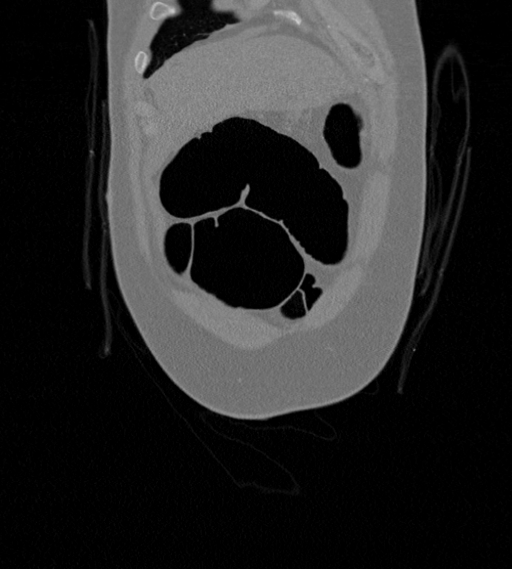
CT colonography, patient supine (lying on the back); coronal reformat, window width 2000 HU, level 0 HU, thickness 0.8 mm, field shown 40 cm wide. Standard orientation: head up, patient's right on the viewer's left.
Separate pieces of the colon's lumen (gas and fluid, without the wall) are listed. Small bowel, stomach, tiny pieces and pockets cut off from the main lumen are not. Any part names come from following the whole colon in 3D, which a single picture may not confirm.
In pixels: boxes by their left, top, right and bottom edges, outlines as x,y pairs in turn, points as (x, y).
Colon lumen: 4 pieces.
1. Colon, across the midline: outline (231,118,253,120,291,138,310,152,318,168,338,184,347,205,346,246,338,261,324,263,316,259,306,252,282,218,278,220,249,207,245,203,250,191,247,182,235,203,215,210,181,217,164,207,160,197,164,170,188,142,199,140,203,133,211,133,215,125); 5.6 cm wide; filled with gas.
2. Colon, on the patient's right: (l=165, t=223, r=190, b=272); 2.0 cm wide; gas only.
3. Colon, across the midline: (l=191, t=208, r=303, b=308); 7.1 cm wide; gas only.
4. Colon, on the patient's left: (l=324, t=104, r=360, b=167); 2.6 cm wide; filled with gas.